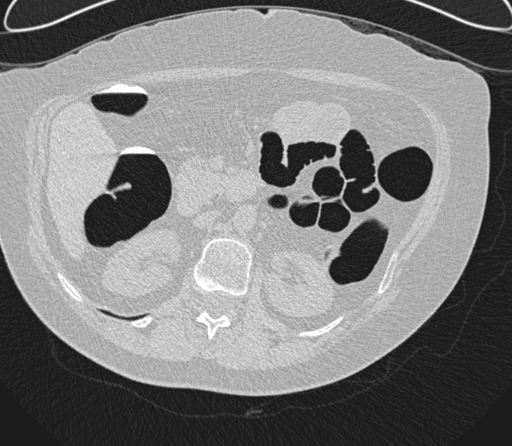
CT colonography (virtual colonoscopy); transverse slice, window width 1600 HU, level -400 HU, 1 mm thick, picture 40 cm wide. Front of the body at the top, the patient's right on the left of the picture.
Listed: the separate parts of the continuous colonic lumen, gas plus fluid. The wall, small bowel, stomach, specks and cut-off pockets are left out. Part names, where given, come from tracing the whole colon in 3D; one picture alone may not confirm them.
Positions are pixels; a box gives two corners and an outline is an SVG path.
Patient prone (face down): fluid settles along the front wall.
Level: about 9 cm above the top of the iliac crests. 4 separate pieces of colon lumen.
Loop of colon, on the patient's right, at outline M134 147L151 150L164 165L170 181L167 206L161 215L130 237L108 246L95 245L86 235V211L99 196L107 194L114 201L116 192L131 189L128 181L110 189L108 185L121 152Z: 3.4 cm wide, fluid fills about 5%, contrast-tagged, about 740 HU, up to 7 mm deep, fluid at x1=121 y1=147 x2=154 y2=155. Loop of colon, on the patient's right, at x1=92 y1=84 x2=146 y2=114: 2.2 cm wide, 25% of it is fluid, contrast-tagged, about 690 HU, up to 9 mm deep, fluid at x1=95 y1=84 x2=145 y2=94. Loop of colon, on the patient's left, at outline M372 221H375L380 229L386 230V238L371 270L359 280L345 283L335 281L330 274V266L332 261L341 255L342 244L355 229L365 222Z: 2.9 cm wide, filled with gas. Loop of colon, on the patient's left, at x1=378 y1=147 x2=431 y2=200: 3.8 cm wide, no fluid.